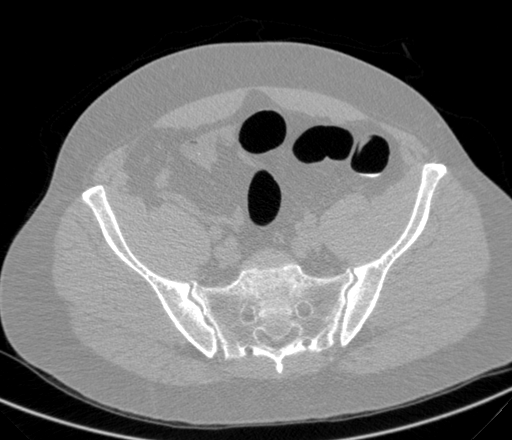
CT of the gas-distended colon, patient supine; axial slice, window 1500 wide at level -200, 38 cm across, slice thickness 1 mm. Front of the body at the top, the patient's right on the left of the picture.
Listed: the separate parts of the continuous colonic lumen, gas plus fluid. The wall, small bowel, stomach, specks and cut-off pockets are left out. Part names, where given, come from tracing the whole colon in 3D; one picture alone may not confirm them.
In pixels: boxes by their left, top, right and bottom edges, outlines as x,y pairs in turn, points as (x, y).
Level: about 7 cm below the top of the iliac crests. 4 separate pieces of colon lumen.
| Part | Side | Place | Width | Content |
| --- | --- | --- | --- | --- |
| sigmoid colon | near the midline | (l=240, t=111, r=285, b=152) | 2.8 cm | gas-filled, no fluid |
| sigmoid colon near the rectum | near the midline | (l=249, t=171, r=279, b=224) | 2.3 cm | no fluid |
| sigmoid colon | on the patient's left | (l=293, t=126, r=351, b=161) | 2.3 cm | filled with gas |
| sigmoid-descending junction | on the patient's left | outline (375,136,384,140,388,153,384,166,377,175,371,176,355,169,352,166,352,159,354,154,356,152,356,155,358,156,362,149) | 2.0 cm | about 5% fluid, tagged (420 HU), up to 4 mm deep, fluid at (l=366, t=172, r=378, b=176) |